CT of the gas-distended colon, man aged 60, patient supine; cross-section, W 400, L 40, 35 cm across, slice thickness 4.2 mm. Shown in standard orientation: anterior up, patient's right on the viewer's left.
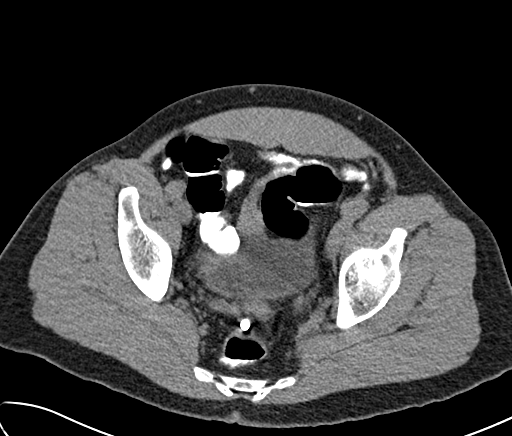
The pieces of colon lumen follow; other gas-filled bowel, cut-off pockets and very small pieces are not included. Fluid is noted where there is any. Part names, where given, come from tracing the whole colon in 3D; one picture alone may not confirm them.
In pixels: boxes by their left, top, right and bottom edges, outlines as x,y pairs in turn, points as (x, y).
The slice lies about 11 cm below the top of the iliac crests. 3 separate pieces of colon lumen.
Cecum, on the patient's right, at (l=170, t=143, r=182, b=157): 0.7 cm wide. Rectum, near the midline, at (l=225, t=339, r=262, b=363): 1.4 cm wide, 25% of it is fluid, tagged bright, near 380 HU, up to 5 mm deep, fluid at (l=225, t=356, r=253, b=363). Sigmoid colon, near the midline, at outline (310,167,325,169,337,183,336,193,328,200,320,200,311,205,298,204,297,199,286,194,285,199,293,205,291,211,299,213,302,218,302,227,294,233,274,229,266,221,263,211,263,199,268,186,285,178,295,178,300,170): 2.4 cm wide.